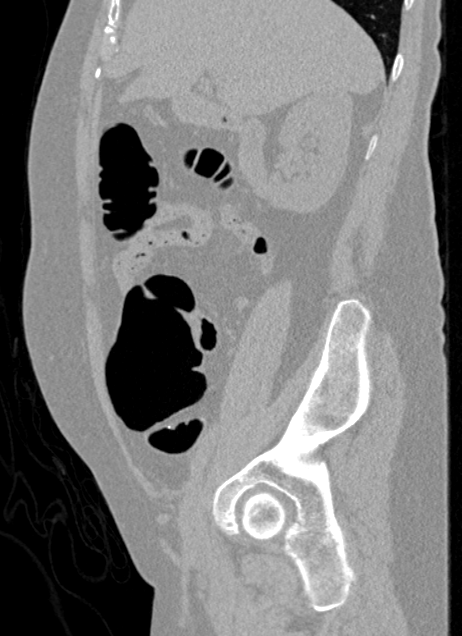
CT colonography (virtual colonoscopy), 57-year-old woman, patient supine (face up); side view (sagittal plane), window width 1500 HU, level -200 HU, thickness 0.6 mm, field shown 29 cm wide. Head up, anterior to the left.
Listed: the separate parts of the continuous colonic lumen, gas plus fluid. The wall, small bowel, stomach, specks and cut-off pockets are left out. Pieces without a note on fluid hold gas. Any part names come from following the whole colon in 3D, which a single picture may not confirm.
Boxes give (left top right bottom), outlines (x y x y ...) and points (x y), in pixels.
The plane lies 6 cm right of the midline. The open lumen of the colon shows in 3 places.
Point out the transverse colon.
(99 124 157 238), 3.0 cm wide.
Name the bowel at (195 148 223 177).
Right colic (hepatic) flexure, 1.3 cm wide.
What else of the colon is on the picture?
Cecum, (106 275 205 430), 5.3 cm wide.